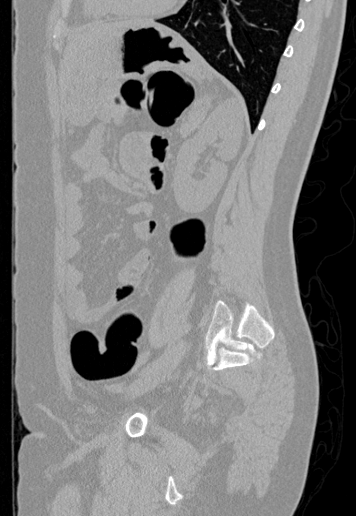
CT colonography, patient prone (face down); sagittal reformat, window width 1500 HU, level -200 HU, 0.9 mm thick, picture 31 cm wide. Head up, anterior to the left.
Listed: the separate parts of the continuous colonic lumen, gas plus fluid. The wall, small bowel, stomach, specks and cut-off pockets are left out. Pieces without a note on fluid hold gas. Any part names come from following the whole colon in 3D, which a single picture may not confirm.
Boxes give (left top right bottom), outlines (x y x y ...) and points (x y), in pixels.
The plane lies 5 cm left of the midline. Colon lumen: 4 pieces.
Sigmoid colon near the descending colon at (71 315 141 379): 2.6 cm wide. Transverse colon at (121 80 144 107): 1.8 cm wide. Left colic (splenic) flexure running into the transverse colon at (148 71 193 125): 3.1 cm wide. Descending colon at (171 219 204 255): 2.8 cm wide.